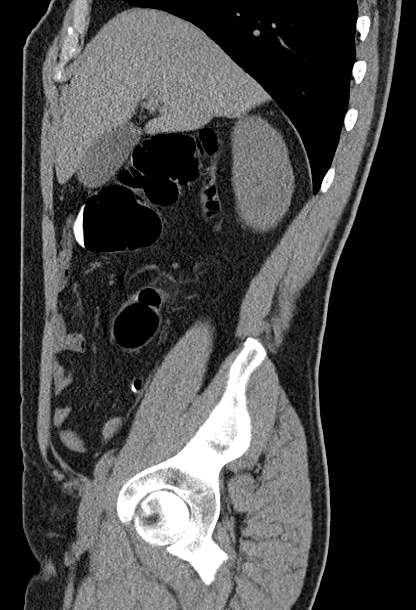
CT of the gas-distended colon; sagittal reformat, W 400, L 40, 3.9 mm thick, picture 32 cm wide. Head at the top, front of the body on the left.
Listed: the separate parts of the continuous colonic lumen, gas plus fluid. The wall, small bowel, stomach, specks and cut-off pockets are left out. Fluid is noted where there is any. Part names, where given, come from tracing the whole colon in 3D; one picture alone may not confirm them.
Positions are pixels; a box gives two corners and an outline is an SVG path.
Position: prone (face down), as the fluid layers on the anterior side.
The plane lies 7 cm right of the midline. 4 separate pieces of colon lumen.
| Part | Place | Width | Content |
| --- | --- | --- | --- |
| transverse colon | x1=74 y1=186 x2=159 y2=250 | 3.7 cm | fluid fills about 10%, tagged bright, near 430 HU, up to 10 mm deep, fluid at x1=74 y1=206 x2=86 y2=247 |
| cecum | x1=117 y1=307 x2=154 y2=344 | 2.5 cm | gas |
| transverse colon near the right colic (hepatic) flexure | outline M159 135H163L168 141L171 139L169 135H180L194 143V174L185 180L178 176H167L176 191L175 197L169 202L154 201L142 184H129L121 180L123 173L127 172L137 183L138 178L132 170L142 178L147 177L134 164V151L140 147L149 155L150 151L144 146V142Z | 2.8 cm | gas |
| right colic (hepatic) flexure | x1=200 y1=131 x2=213 y2=148 | 0.9 cm | gas |